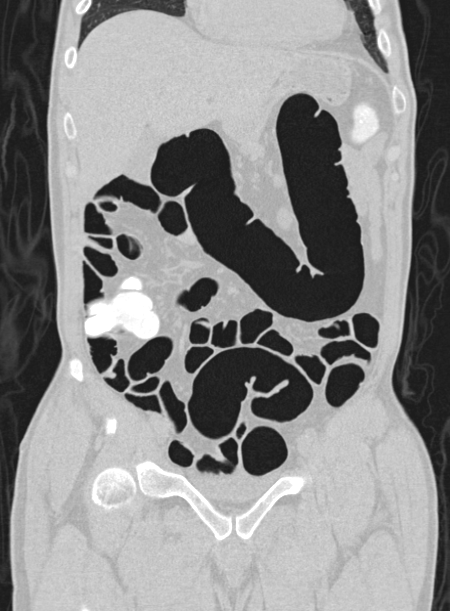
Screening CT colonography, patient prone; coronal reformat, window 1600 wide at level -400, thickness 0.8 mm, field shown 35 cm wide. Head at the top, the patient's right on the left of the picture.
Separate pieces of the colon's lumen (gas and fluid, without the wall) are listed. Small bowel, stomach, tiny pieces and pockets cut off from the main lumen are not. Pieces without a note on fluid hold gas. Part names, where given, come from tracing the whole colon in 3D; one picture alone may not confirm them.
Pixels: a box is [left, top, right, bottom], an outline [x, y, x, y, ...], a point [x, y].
The open lumen of the colon shows in 6 places.
Cecum, on the patient's right, at outline [130, 277, 141, 281, 141, 287, 138, 289, 151, 301, 151, 310, 158, 318, 156, 334, 149, 337, 137, 336, 129, 330, 124, 330, 127, 326, 122, 322, 115, 324, 113, 328, 116, 330, 107, 330, 98, 335, 88, 334, 86, 321, 93, 316, 89, 313, 89, 305, 112, 298]: 2.8 cm wide, filled with fluid, contrast-tagged, about 520 HU. Transverse colon, across the midline, at outline [297, 94, 314, 99, 314, 118, 325, 111, 336, 123, 340, 159, 333, 165, 340, 165, 346, 178, 346, 197, 356, 214, 363, 260, 361, 289, 353, 304, 336, 315, 313, 320, 278, 312, 236, 271, 204, 250, 185, 202, 195, 182, 171, 196, 158, 190, 151, 178, 162, 144, 182, 135, 188, 138, 199, 129, 213, 131, 227, 152, 232, 192, 252, 213, 245, 224, 259, 220, 280, 238, 298, 261, 296, 273, 305, 265, 312, 278, 323, 275, 308, 258, 277, 136, 281, 107]: 4.5 cm wide. Sigmoid colon near the rectum, near the midline, at outline [236, 348, 259, 348, 292, 365, 309, 384, 312, 396, 306, 407, 290, 420, 258, 416, 252, 410, 252, 401, 278, 393, 289, 380, 283, 379, 266, 392, 253, 388, 257, 377, 252, 375, 243, 383, 246, 393, 239, 402, 231, 430, 210, 437, 194, 425, 190, 416, 188, 404, 193, 384, 213, 357]: 3.9 cm wide. Sigmoid colon, on the patient's left, at [242, 427, 286, 474]: 3.3 cm wide. Sigmoid colon, on the patient's left, at [326, 364, 363, 405]: 2.3 cm wide. Transverse colon near the splenic flexure, on the patient's left, at [354, 106, 377, 140]: 1.8 cm wide, fluid-filled, almost no gas, tagged bright, near 300 HU.